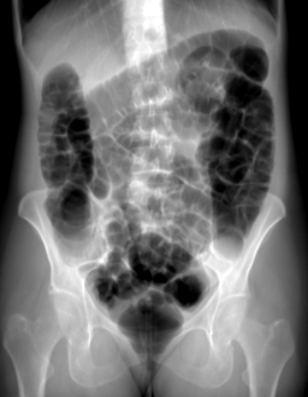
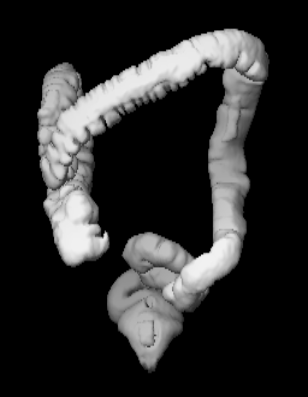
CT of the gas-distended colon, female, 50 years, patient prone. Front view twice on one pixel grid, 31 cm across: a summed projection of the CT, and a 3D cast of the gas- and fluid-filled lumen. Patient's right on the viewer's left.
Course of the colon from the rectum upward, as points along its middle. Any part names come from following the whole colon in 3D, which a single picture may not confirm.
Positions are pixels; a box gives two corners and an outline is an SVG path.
Rectum: (x=154, y=362), (x=159, y=331), (x=151, y=310), (x=133, y=313).
Upper rectum or lowest sigmoid colon: (x=133, y=313), (x=132, y=284), (x=170, y=284).
Sigmoid colon: (x=170, y=284), (x=190, y=293), (x=164, y=273), (x=136, y=254), (x=157, y=250), (x=186, y=262), (x=199, y=289), (x=175, y=294), (x=197, y=281), (x=223, y=252), (x=229, y=244).
Sigmoid-descending junction: (x=229, y=244), (x=228, y=225), (x=229, y=196), (x=228, y=183).
Descending colon: (x=228, y=183), (x=225, y=145), (x=238, y=106), (x=246, y=73), (x=249, y=65).
Splenic flexure: (x=249, y=65), (x=254, y=52), (x=223, y=47), (x=215, y=49).
Transverse colon: (x=215, y=49), (x=181, y=64), (x=146, y=83), (x=110, y=99), (x=78, y=123), (x=62, y=159), (x=56, y=168), (x=51, y=132), (x=57, y=105).
Hepatic flexure: (x=57, y=105), (x=59, y=80), (x=70, y=94).
Ascending colon: (x=70, y=94), (x=74, y=132), (x=77, y=170), (x=76, y=180).
Upper cecum or lowest ascending colon: (x=76, y=180), (x=74, y=205).
Cecum: (x=74, y=205), (x=72, y=226), (x=75, y=232).
Length along the centre, lowest rectum to cecum: 144 cm. Lumen volume: 1,170 mL gas, 70 mL fluid. The largest share of the fluid, 30 mL, is in the sigmoid colon. The lumen is widest in the cecum (3.4 cm). Above the iliac crests, the splenic flexure rises 14 cm and the hepatic flexure 11 cm.